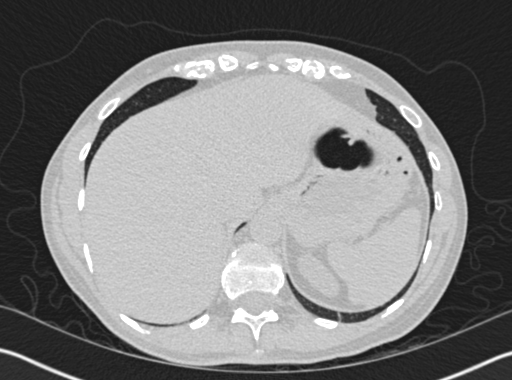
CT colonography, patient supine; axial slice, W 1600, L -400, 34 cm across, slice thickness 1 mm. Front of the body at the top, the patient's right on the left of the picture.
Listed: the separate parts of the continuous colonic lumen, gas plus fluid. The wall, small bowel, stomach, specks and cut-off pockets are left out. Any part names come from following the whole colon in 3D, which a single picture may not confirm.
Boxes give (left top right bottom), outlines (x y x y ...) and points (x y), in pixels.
Height: about 17 cm above the iliac crests. One piece of colon lumen.
1. Splenic flexure, on the patient's left: (317 129 370 169); 2.0 cm wide; filled with gas.
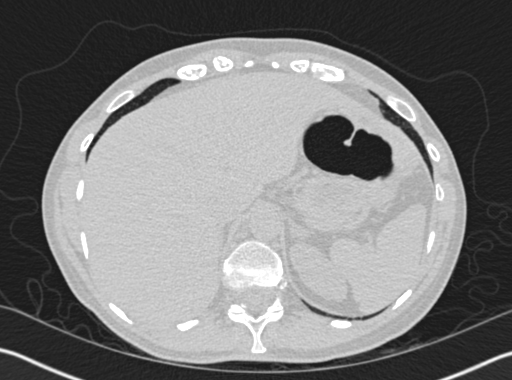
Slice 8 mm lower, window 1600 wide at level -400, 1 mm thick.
Colon lumen: one piece.
1. Splenic flexure, on the patient's left: (304 116 391 179); 2.8 cm wide; gas only.
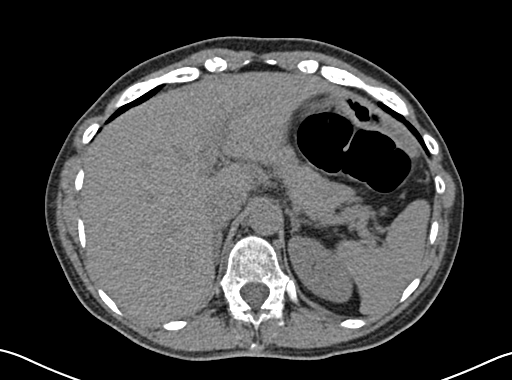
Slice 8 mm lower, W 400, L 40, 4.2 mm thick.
The open lumen of the colon shows in one place.
1. Splenic flexure, on the patient's left: outline (322 114 325 114 327 130 337 120 348 135 340 148 345 157 359 132 375 132 388 138 393 144 391 150 398 150 407 159 408 169 402 178 392 188 381 190 367 179 345 171 345 157 334 171 318 166 301 149 298 137 308 118); 3.0 cm wide; gas-filled, no fluid.